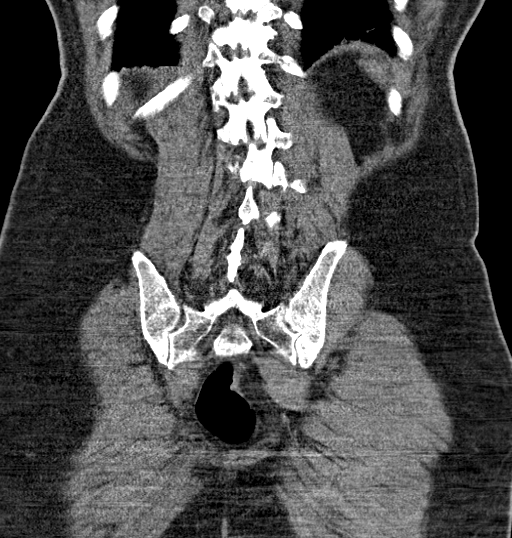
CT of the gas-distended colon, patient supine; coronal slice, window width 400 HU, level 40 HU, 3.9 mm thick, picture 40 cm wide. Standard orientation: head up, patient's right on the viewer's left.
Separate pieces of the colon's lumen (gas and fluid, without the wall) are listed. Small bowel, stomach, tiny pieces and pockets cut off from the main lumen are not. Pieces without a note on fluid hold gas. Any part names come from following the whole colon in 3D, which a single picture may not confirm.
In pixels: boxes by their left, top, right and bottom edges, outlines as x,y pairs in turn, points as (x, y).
One piece of colon lumen.
Rectum near the sigmoid colon at outline (225,368,230,371,228,389,250,412,250,427,240,437,223,435,203,420,197,408,206,382): 3.0 cm wide.